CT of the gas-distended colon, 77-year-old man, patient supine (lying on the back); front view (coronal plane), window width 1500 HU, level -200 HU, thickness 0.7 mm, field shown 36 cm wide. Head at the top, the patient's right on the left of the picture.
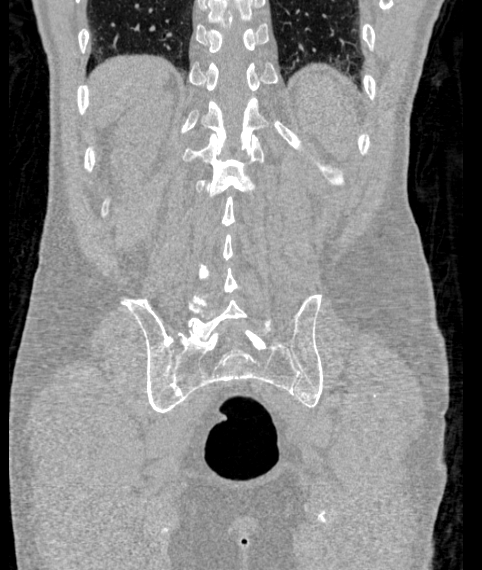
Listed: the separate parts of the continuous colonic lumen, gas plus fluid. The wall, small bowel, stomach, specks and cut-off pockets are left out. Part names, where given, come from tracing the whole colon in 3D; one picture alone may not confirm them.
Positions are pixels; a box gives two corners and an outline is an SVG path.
Colon lumen: one piece.
Rectum, near the midline, at x1=205 y1=398 x2=277 y2=478: 4.7 cm wide, no fluid.